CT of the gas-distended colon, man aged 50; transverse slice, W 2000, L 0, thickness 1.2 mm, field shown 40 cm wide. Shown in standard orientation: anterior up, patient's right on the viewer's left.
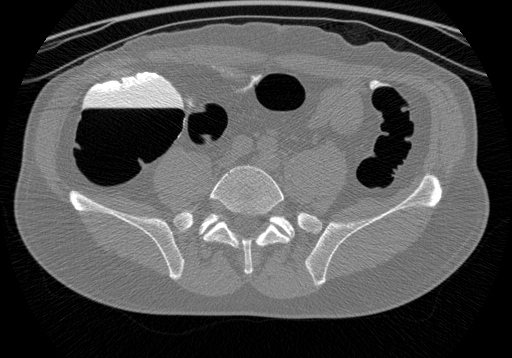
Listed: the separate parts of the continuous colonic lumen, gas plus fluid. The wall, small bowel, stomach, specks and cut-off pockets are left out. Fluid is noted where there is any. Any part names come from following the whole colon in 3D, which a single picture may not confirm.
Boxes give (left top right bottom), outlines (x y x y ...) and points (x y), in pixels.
The fluid lies against the anterior wall of the bowel, so the patient is prone (lying on the front).
Height: about 4 cm below the iliac crests. Colon lumen: 4 pieces.
1. Cecum near the ascending colon, on the patient's right: (74 72 184 185); 6.4 cm wide; fluid fills about 30%, contrast-tagged, about 740 HU, up to 30 mm deep, fluid at (83 72 182 110).
2. Sigmoid colon, on the patient's right: outline (208 104 215 104 221 107 225 112 227 122 221 134 216 137 216 139 214 139 209 133 199 133 202 142 198 143 193 141 189 134 189 116 194 113 206 112 206 105 207 106); 2.0 cm wide.
3. Sigmoid colon, near the midline: (255 74 304 110); 2.8 cm wide; a little fluid, tagged bright, near 530 HU, up to 7 mm deep, fluid at (255 75 261 83).
4. Sigmoid colon near the descending colon, on the patient's left: outline (382 87 392 88 405 102 399 110 402 113 408 111 412 132 403 137 410 147 401 159 402 162 396 168 391 168 393 173 389 174 392 180 383 187 370 187 358 179 357 169 363 160 377 156 374 149 380 138 378 137 388 136 390 133 381 129 381 124 385 121 383 112 374 106 372 99 375 90); 2.3 cm wide; gas, with bright residue at its wall.